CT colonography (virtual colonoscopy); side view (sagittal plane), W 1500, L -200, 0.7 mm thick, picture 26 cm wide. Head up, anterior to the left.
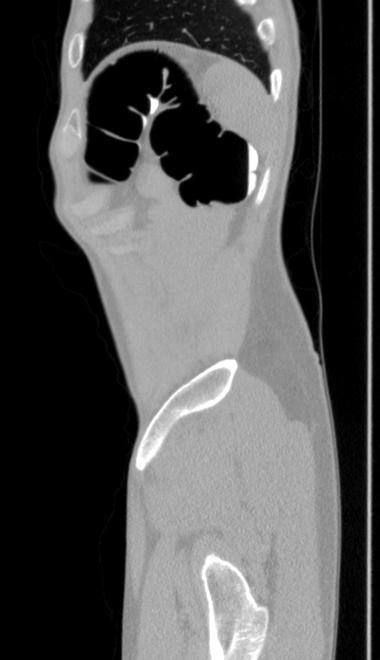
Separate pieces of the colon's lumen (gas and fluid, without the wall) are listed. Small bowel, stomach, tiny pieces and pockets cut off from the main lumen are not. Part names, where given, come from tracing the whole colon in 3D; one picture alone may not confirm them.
Positions are pixels; a box gives two corners and an outline is an SVG path.
Position: supine, as the fluid layers on the posterior side.
The plane lies 13 cm left of the midline. Colon lumen: one piece.
Stretch from the descending colon to the transverse colon at outline M139 51H157L176 64L196 103L204 106L205 122L219 126L218 138L228 131L251 143L257 154L251 194L235 201L196 199L194 205L183 199L180 185L193 173L170 176L161 163L168 151L157 153L150 137L155 119L181 104L173 102L176 95L161 100L172 86L165 66L159 93L145 94L147 113L126 106L141 121L136 138L96 128L136 144L127 177L112 178L87 162L93 84L109 66Z: 4.2 cm wide, under 5% fluid, tagged (650 HU), up to 9 mm deep, fluid at x1=245 y1=142 x2=257 y2=196.